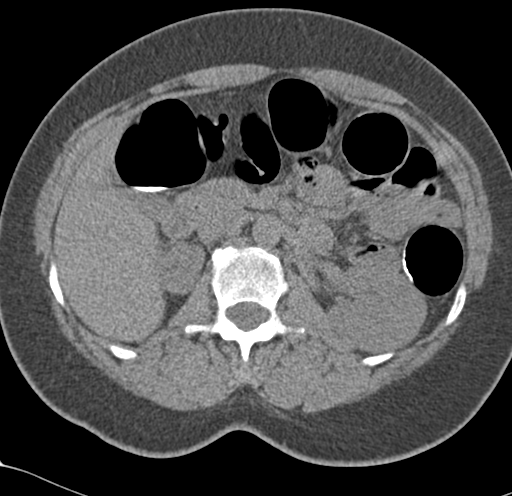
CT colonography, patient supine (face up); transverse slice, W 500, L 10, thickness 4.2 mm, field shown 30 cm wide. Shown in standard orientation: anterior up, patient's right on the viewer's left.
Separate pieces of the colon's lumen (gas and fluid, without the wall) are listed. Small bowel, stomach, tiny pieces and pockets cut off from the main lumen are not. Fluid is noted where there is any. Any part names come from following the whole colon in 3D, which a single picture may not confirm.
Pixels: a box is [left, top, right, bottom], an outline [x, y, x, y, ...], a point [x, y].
The slice lies about 8 cm above the iliac crests. 5 separate pieces of colon lumen.
Ascending colon near the right colic (hepatic) flexure, on the patient's right, at [117, 101, 203, 191]: 3.8 cm wide, 5% of it is fluid, tagged (480 HU), up to 4 mm deep, fluid at [130, 185, 169, 191]. Right colic (hepatic) flexure, near the midline, at outline [202, 120, 205, 123, 209, 124, 215, 130, 218, 127, 220, 129, 220, 148, 218, 153, 214, 156, 211, 156, 208, 152, 208, 148, 205, 141, 205, 135, 199, 122]: 0.9 cm wide. Transverse colon, on the patient's left, at [270, 81, 324, 148]: 3.1 cm wide. Transverse colon, on the patient's left, at [344, 115, 405, 173]: 3.3 cm wide. Descending colon, on the patient's left, at [406, 227, 461, 293]: 3.1 cm wide, gas, with bright residue at its wall.